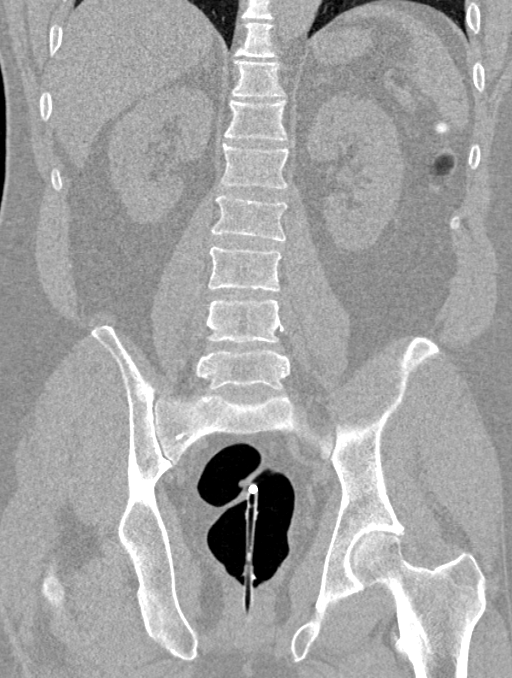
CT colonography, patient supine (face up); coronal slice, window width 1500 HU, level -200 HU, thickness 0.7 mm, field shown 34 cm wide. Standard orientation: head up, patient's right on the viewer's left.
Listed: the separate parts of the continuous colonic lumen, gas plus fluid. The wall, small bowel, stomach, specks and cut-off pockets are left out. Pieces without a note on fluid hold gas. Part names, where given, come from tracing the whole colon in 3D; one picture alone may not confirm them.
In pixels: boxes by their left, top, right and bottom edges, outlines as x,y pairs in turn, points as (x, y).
The open lumen of the colon shows in 4 places.
1. Rectosigmoid region, near the midline: outline (235,444,247,444,255,449,259,455,259,463,245,477,239,479,237,486,241,489,234,498,222,505,213,505,202,498,198,484,208,462,221,450); 2.5 cm wide.
2. Rectum: outline (244,501,246,501,243,512,245,546,244,564,239,576,243,577,243,583,241,583,231,575,226,566,212,552,208,543,208,533,229,508); 2.4 cm wide.
3. Rectum, near the midline: (l=253, t=471, r=293, b=585); 2.4 cm wide; gas-filled; some tagged residue lies along the wall.
4. Descending colon, on the patient's left: (l=430, t=151, r=455, b=187); 1.4 cm wide; part gas, part fluid.